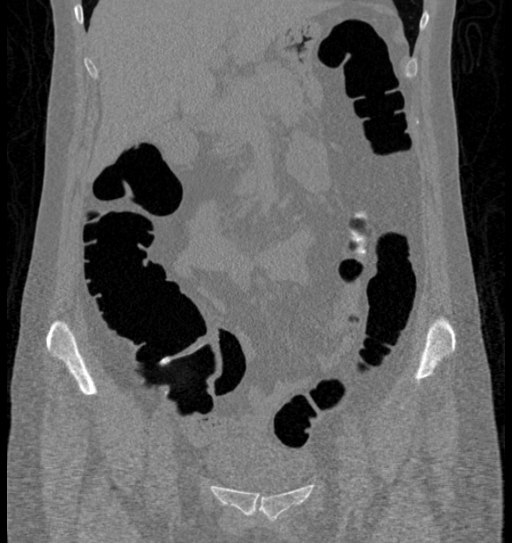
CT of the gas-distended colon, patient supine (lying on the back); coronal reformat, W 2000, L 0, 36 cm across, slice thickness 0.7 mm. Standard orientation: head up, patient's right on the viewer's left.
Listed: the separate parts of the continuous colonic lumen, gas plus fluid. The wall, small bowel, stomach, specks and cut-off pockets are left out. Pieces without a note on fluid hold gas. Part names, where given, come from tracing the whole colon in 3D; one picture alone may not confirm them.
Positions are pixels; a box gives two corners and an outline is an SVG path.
Colon lumen: 8 pieces.
1. Stretch from the ascending colon to the cecum, on the patient's right: outline M111 212L150 222V244H136L146 254L141 264L161 266L164 280L177 285L204 322V334L163 356L182 357L208 345L213 370L204 384L212 405L206 412H181L169 397V385L147 380L144 363L137 360L147 343L137 344L110 327L97 300L102 294L90 293L85 247L98 240L85 241L84 228Z; 4.9 cm wide; a trace of fluid.
2. Hepatic flexure, on the patient's right: outline M141 143L157 149L161 160L180 184L181 198L170 213H152L135 202L134 192L125 179L121 180L122 196L102 199L94 194V182L105 168L115 164L125 151L138 149Z; 3.1 cm wide.
3. Sigmoid colon, on the patient's left: x1=275 y1=395 x2=315 y2=446; 2.1 cm wide.
4. Sigmoid colon, on the patient's left: x1=310 y1=380 x2=343 y2=409; 1.7 cm wide.
5. Descending colon running into the left colic (splenic) flexure, on the patient's left: outline M345 20L368 24L385 44L398 83L383 93L401 94L403 105L394 109L393 114H404L403 132L410 140L408 148L374 152L364 126L371 118L359 116L354 106L356 100L366 97H350L346 91L344 66L352 55L346 51L336 66L325 64L318 55L322 41Z; 3.3 cm wide.
6. Transverse colon, on the patient's left: x1=340 y1=260 x2=361 y2=279; 1.2 cm wide.
7. Transverse colon, on the patient's left: x1=349 y1=213 x2=369 y2=252; 1.4 cm wide; both gas and fluid.
8. Junction of the sigmoid and descending colon, on the patient's left: outline M388 233L405 238L406 259L414 275L415 287L410 310L404 326L397 331L396 341L394 344L381 343L389 350L380 355L379 363L372 364L360 353L366 348V338L370 337L366 333L370 309L367 288L378 272L379 240Z; 3.2 cm wide.